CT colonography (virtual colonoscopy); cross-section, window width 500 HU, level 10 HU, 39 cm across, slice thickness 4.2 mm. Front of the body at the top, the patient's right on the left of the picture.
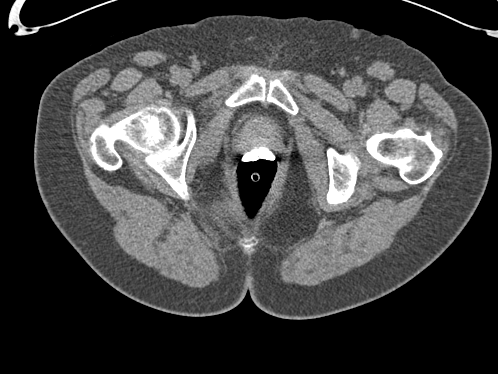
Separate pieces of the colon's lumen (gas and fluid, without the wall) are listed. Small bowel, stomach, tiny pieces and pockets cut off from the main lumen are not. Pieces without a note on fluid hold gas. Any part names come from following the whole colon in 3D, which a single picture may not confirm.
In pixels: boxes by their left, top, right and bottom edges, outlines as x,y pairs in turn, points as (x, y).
Patient prone (lying on the front): fluid settles along the anterior wall.
Level: about 15 cm below the top of the iliac crests. The open lumen of the colon shows in one place.
Rectum, near the midline, at outline (261,148,268,150,274,157,275,171,267,191,252,211,244,204,238,168,245,154): 2.8 cm wide, about 25% fluid, tagged (1620 HU), up to 13 mm deep, fluid at (l=242, t=148, r=274, b=164).